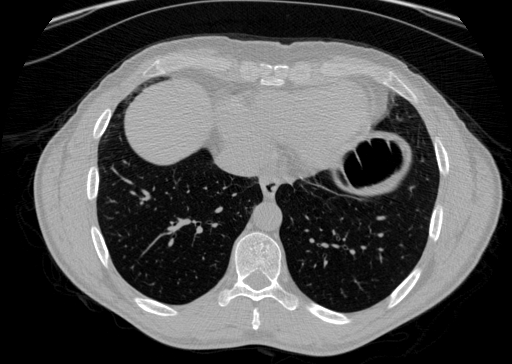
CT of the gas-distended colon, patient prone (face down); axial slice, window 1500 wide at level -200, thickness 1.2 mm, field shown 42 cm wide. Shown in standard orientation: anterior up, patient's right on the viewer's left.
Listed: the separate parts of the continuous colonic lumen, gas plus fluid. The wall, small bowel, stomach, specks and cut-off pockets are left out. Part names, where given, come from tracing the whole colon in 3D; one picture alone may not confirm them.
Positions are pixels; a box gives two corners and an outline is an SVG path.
The slice lies about 23 cm above the iliac crests. The open lumen of the colon shows in one place.
1. Splenic flexure, on the patient's left: x1=344 y1=139 x2=401 y2=186; 2.6 cm wide; no fluid.
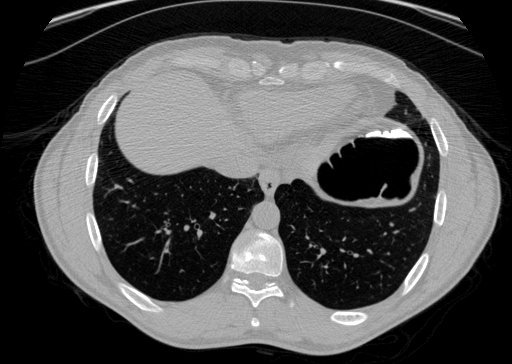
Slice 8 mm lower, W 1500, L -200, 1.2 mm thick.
The open lumen of the colon shows in one place.
1. Splenic flexure, on the patient's left: x1=318 y1=129 x2=417 y2=200; 4.2 cm wide; 5% of it is fluid, tagged (990 HU), up to 9 mm deep, fluid at x1=363 y1=129 x2=410 y2=139.
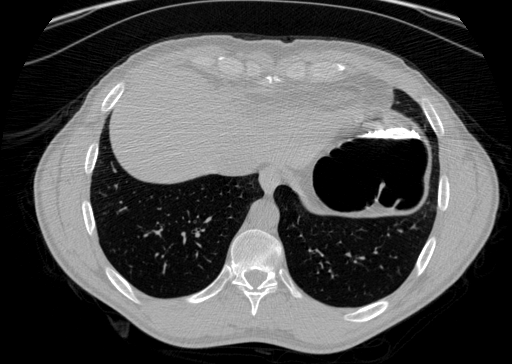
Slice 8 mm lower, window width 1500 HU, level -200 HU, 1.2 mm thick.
One piece of colon lumen.
1. Splenic flexure, on the patient's left: x1=313 y1=128 x2=426 y2=211; 4.8 cm wide; fluid fills about 10%, tagged bright, near 1070 HU, up to 11 mm deep, fluid at x1=358 y1=128 x2=419 y2=141.